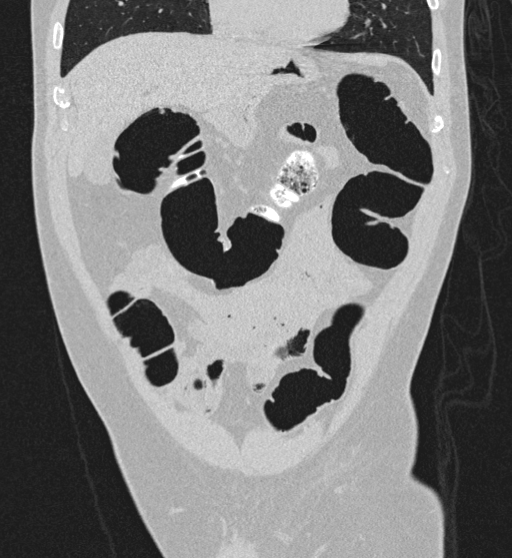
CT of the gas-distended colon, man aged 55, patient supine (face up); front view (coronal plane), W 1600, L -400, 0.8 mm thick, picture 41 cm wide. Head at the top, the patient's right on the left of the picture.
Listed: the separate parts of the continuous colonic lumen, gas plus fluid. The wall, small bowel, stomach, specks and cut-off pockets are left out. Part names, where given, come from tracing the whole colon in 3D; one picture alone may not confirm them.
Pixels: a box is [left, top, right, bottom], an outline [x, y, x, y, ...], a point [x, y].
11 separate pieces of colon lumen.
1. Loop of colon, on the patient's right: outline [118, 291, 125, 292, 127, 293, 128, 297, 132, 298, 126, 304, 112, 313, 108, 300, 112, 294]; 1.3 cm wide; filled with gas.
2. Loop of colon, on the patient's right: outline [156, 108, 161, 115, 165, 109, 188, 115, 198, 127, 198, 133, 167, 156, 170, 162, 166, 167, 157, 168, 160, 173, 153, 179, 153, 188, 141, 193, 121, 186, 113, 164, 114, 158, 120, 158, 115, 144, 131, 124]; 4.0 cm wide; no fluid.
3. Loop of colon, on the patient's right: outline [139, 299, 151, 301, 166, 318, 173, 333, 171, 342, 144, 356, 138, 345, 131, 344, 132, 336, 123, 334, 114, 320]; 3.0 cm wide; gas only.
4. Loop of colon, on the patient's right: [145, 349, 177, 385]; 2.2 cm wide; gas-filled, no fluid.
5. Loop of colon, on the patient's right: outline [203, 178, 212, 186, 217, 219, 213, 232, 219, 234, 216, 241, 223, 253, 232, 247, 227, 232, 237, 218, 245, 219, 252, 214, 282, 228, 280, 246, 274, 250, 276, 258, 263, 273, 243, 284, 219, 288, 213, 278, 190, 271, 175, 258, 164, 237, 164, 198]; 4.3 cm wide; gas, with bright residue at its wall.
6. Loop of colon, on the patient's right: outline [199, 152, 202, 152, 204, 155, 202, 164, 188, 172, 179, 174, 178, 163]; 1.1 cm wide; gas, with bright residue at its wall.
7. Loop of colon, on the patient's right: [185, 141, 200, 153]; 0.5 cm wide; gas-filled, no fluid.
8. Loop of colon, on the patient's left: outline [348, 304, 358, 305, 361, 314, 347, 339, 349, 369, 342, 392, 337, 398, 317, 405, 291, 427, 277, 428, 267, 417, 266, 401, 275, 401, 272, 393, 289, 373, 304, 368, 314, 370, 320, 377, 332, 378, 315, 360, 315, 339, 333, 323, 338, 309]; 3.5 cm wide; gas-filled, no fluid.
9. Loop of colon, on the patient's left: outline [295, 151, 308, 153, 313, 157, 319, 180, 312, 190, 302, 195, 289, 207, 281, 207, 277, 200, 269, 197, 268, 193, 276, 182, 276, 176, 285, 166, 287, 157]; 2.9 cm wide; part gas, part fluid.
10. Loop of colon, on the patient's left: [332, 172, 422, 268]; 3.3 cm wide; gas-filled, no fluid.
11. Loop of colon, on the patient's left: outline [352, 74, 383, 83, 389, 91, 383, 99, 393, 98, 406, 118, 403, 122, 410, 122, 427, 143, 432, 165, 427, 183, 370, 161, 348, 137, 348, 128, 340, 118, 337, 91, 342, 79]; 4.5 cm wide; no fluid.